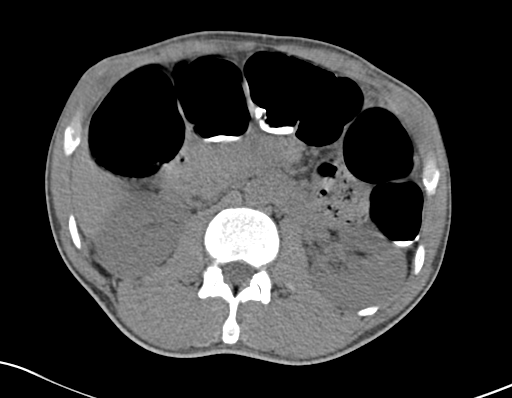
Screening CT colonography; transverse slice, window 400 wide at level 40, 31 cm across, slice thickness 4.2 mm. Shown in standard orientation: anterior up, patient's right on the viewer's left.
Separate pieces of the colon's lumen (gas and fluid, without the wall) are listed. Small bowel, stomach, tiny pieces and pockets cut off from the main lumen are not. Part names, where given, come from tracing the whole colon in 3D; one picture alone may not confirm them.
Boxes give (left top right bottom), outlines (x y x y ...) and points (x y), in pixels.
Position: supine, as the fluid layers on the back side.
Height: about 10 cm above the top of the iliac crests. Colon lumen: 5 pieces.
Ascending colon, on the patient's right, at (91 71 180 174): 4.8 cm wide, gas only. Transverse colon, near the midline, at (183 59 245 136): 3.1 cm wide, gas, with bright residue at its wall. Transverse colon, on the patient's left, at outline (259 53 294 59 337 80 353 83 359 101 334 136 315 144 305 141 297 135 299 117 291 119 289 132 265 129 268 110 264 107 259 115 261 106 252 98 246 70 248 61): 3.7 cm wide, a little fluid, tagged bright, near 580 HU, up to 6 mm deep, fluid at (265 123 291 132). Transverse colon, on the patient's left, at (345 110 406 181): 3.1 cm wide, filled with gas. Descending colon, on the patient's left, at (379 185 420 245): 2.5 cm wide, about 5% fluid, tagged (560 HU), up to 4 mm deep, fluid at (394 239 412 245).